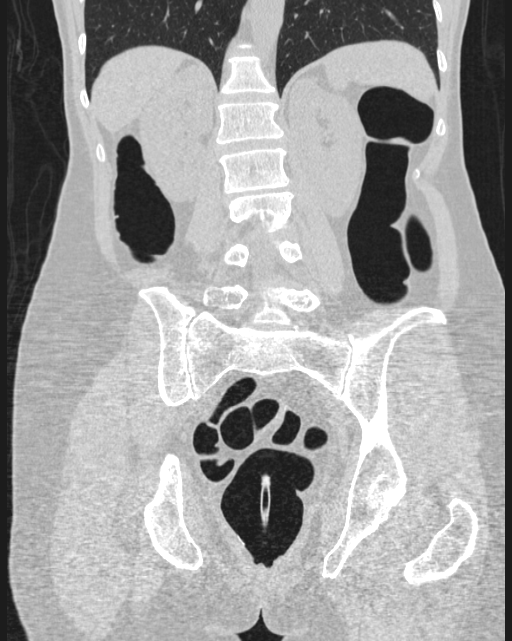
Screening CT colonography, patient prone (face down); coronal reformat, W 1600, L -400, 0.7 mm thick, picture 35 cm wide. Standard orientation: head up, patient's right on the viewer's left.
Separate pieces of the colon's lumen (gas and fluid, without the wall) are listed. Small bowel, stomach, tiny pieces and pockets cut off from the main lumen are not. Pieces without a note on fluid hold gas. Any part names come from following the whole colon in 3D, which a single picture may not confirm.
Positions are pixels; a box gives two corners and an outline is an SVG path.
The open lumen of the colon shows in 8 places.
| Part | Side | Place | Width | Content |
| --- | --- | --- | --- | --- |
| right colic (hepatic) flexure running into the ascending colon | on the patient's right | outline M128 136L139 145L143 162L140 167L165 198L173 216L171 242L163 253L149 254L150 261L136 258L117 228V150L121 140Z | 3.7 cm | gas |
| sigmoid colon | near the midline | outline M265 399L274 400L277 404L274 415L260 428H257L252 416L251 442L240 449L232 448L223 439L221 433L223 421L230 413L240 407H246L251 414L255 404Z | 2.1 cm | gas |
| rectum | near the midline | outline M264 449L293 453L312 466L310 482L301 490L294 489L302 504L297 533L270 566L255 562L221 508L223 495L240 466L251 454Z (less an island that is not lumen, at outline M264 472L271 476V505L269 521L266 531L262 532V526L260 524L261 522L259 515V492L260 475Z) | 2.5 cm | gas-filled; some tagged residue lies along the wall |
| sigmoid colon | near the midline | outline M288 411L299 418L298 430L290 442L276 443L273 440V436L283 424L286 412Z | 1.2 cm | gas |
| sigmoid colon | on the patient's left | x1=305 y1=429 x2=326 y2=448 | 1.2 cm | gas |
| descending colon near the splenic flexure | on the patient's left | x1=348 y1=142 x2=408 y2=301 | 3.5 cm | gas |
| splenic flexure | on the patient's left | x1=358 y1=87 x2=432 y2=142 | 3.4 cm | gas |
| transverse colon | on the patient's left | x1=407 y1=218 x2=431 y2=269 | 1.5 cm | gas |